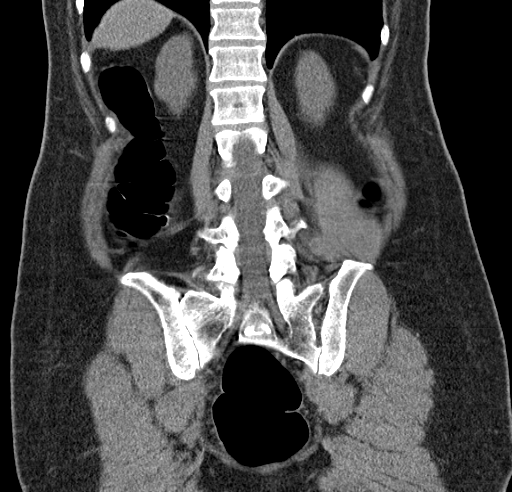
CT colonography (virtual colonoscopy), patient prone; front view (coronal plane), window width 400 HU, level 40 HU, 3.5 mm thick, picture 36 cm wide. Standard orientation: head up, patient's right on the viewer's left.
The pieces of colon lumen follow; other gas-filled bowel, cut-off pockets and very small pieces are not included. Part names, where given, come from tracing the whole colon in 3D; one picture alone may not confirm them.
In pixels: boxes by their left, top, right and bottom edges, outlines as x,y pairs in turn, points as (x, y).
2 separate pieces of colon lumen.
Hepatic flexure running into the ascending colon, on the patient's right, at outline (113,69,129,69,144,83,153,109,145,120,155,121,158,126,158,130,144,136,158,142,162,156,156,161,166,162,172,173,172,182,167,184,170,191,159,203,162,210,137,212,164,218,144,235,122,227,111,209,113,191,124,202,128,201,119,186,134,182,118,180,118,167,133,142,142,137,127,127,104,97,102,77): 2.9 cm wide, filled with gas. Rectum, near the midline, at (l=214, t=349, r=306, b=463): 4.7 cm wide, filled with gas.